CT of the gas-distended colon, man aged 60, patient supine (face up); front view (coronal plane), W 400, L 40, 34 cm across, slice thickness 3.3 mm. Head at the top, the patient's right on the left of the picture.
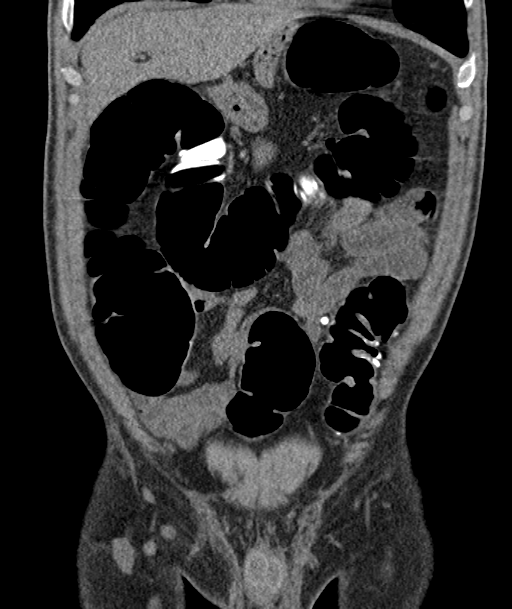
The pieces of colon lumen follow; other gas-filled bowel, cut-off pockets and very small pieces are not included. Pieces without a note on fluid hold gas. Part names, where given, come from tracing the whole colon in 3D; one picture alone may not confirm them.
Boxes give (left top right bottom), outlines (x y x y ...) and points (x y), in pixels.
Colon lumen: 15 pieces.
Ascending colon, on the patient's right, at (82 184 104 198): 0.6 cm wide. Hepatic flexure running into the ascending colon, on the patient's right, at outline (153 80 190 91 219 115 222 128 208 139 184 146 182 122 171 137 172 151 163 151 160 162 147 170 139 192 129 201 121 201 85 177 92 129 116 100 126 100 133 108 136 105 131 91): 4.6 cm wide. Ascending colon, on the patient's right, at (87 232 110 254): 1.0 cm wide. Ascending colon, on the patient's right, at (89 202 123 225): 1.5 cm wide. Ascending colon, on the patient's right, at outline (123 237 136 238 140 241 140 247 98 274 92 274 89 268 92 258 111 245 114 241): 1.2 cm wide. Cecum near the ascending colon, on the patient's right, at (94 251 192 394): 4.8 cm wide. Transverse colon, near the midline, at (158 184 289 289): 3.9 cm wide. Transverse colon running into the hepatic flexure, on the patient's right, at (169 140 224 184): 2.1 cm wide, fluid fills about 75%, contrast-tagged, about 1060 HU, fluid at (169 140 224 184). Sigmoid colon, near the midline, at outline (269 313 289 317 304 334 313 355 313 367 306 392 295 406 270 409 272 415 280 416 277 426 265 432 245 433 237 429 228 409 238 393 247 398 256 395 253 389 243 386 244 369 249 351 263 344 261 339 250 339 254 325): 4.1 cm wide. Transverse colon, near the midline, at outline (277 179 285 179 302 193 305 190 303 184 305 181 314 182 315 192 320 194 320 196 314 196 313 198 296 198 293 209 290 212 286 212 283 205 266 186 269 182 274 182): 1.4 cm wide, fluid fills about 30%, tagged bright, near 210 HU, fluid at (289 181 315 198). Transverse colon near the left colic (splenic) flexure, on the patient's left, at (288 20 397 90): 4.4 cm wide. Transverse colon, on the patient's left, at outline (360 96 372 97 386 106 412 141 412 151 403 155 411 159 409 169 401 180 393 175 390 178 395 182 390 193 377 189 374 196 369 196 331 189 322 174 322 164 327 163 338 181 354 181 351 170 340 165 327 141 332 138 336 146 348 138 372 137 366 127 351 131 342 127 341 109): 3.0 cm wide. Sigmoid colon, on the patient's left, at outline (336 327 342 328 346 333 361 340 364 346 376 352 373 354 366 348 356 345 346 349 351 357 364 360 371 369 370 376 366 378 371 397 364 412 347 408 334 401 335 390 343 384 350 390 355 389 358 385 357 378 353 374 345 373 335 380 322 370 322 352 326 345 336 341 333 333): 1.8 cm wide. Sigmoid colon, on the patient's left, at outline (330 409 339 410 340 412 354 419 354 423 349 427 344 427 343 429 342 427 333 426 327 417 327 412): 1.1 cm wide. Sigmoid colon, on the patient's left, at outline (379 278 390 278 397 282 402 292 405 313 402 319 397 319 393 323 390 332 384 338 385 333 382 330 376 333 373 323 365 313 349 307 348 310 353 318 371 339 355 327 341 324 339 316 341 311 349 306 349 299 353 293 358 290 364 290 364 298 367 301 374 301 376 296 371 284): 2.0 cm wide.